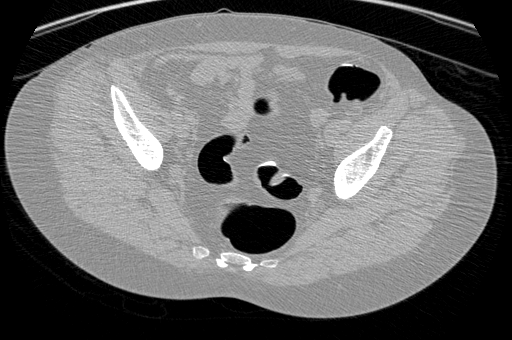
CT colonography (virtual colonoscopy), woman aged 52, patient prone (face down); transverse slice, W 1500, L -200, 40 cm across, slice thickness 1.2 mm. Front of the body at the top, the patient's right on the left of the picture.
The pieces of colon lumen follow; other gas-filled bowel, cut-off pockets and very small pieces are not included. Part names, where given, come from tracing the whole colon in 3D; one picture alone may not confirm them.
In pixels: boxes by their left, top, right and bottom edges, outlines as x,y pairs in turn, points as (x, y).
Level: about 10 cm below the iliac crests. Colon lumen: 5 pieces.
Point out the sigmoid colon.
Near the midline, (l=198, t=135, r=233, b=183), 2.0 cm wide, no fluid; sigmoid colon near the rectum, near the midline, (l=222, t=206, r=294, b=253), 3.6 cm wide, filled with gas; near the midline, (l=255, t=100, r=267, b=112), 0.9 cm wide, gas-filled, no fluid; on the patient's left, outline (261,167,275,167,276,169,276,171,269,178,266,184,267,185,273,187,279,185,287,178,291,178,298,185,301,186,301,190,296,196,290,198,280,198,272,194,262,185,258,173,259,168), 1.4 cm wide, gas, with bright residue at its wall; on the patient's left, (l=329, t=67, r=379, b=101), 2.3 cm wide, no fluid.
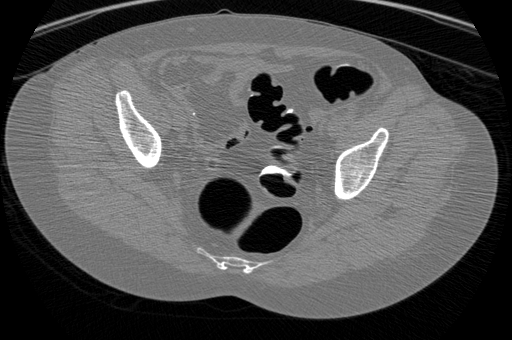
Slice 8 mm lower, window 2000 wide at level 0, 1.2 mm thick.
Colon lumen: 5 pieces.
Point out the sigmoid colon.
On the patient's left, outline (261,74,268,76,271,86,281,88,282,92,279,99,274,99,271,102,273,107,284,106,285,108,279,115,284,117,292,114,297,118,293,124,299,125,300,132,290,136,290,139,295,143,280,140,277,136,280,132,292,127,291,122,283,123,270,131,262,127,264,122,262,119,254,121,250,115,249,99,261,95,259,91,252,89,252,82), 1.8 cm wide, gas-filled; some tagged residue lies along the wall; on the patient's left, (l=261, t=166, r=294, b=196), 1.2 cm wide, about 35% fluid, tagged (1500 HU), up to 10 mm deep, fluid at (l=261, t=166, r=289, b=178); on the patient's left, (l=315, t=67, r=371, b=102), 1.9 cm wide, filled with gas.
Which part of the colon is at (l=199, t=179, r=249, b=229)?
Rectum, 3.6 cm wide, gas-filled, no fluid.
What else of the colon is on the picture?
Rectosigmoid region, (l=239, t=207, r=301, b=252), 3.0 cm wide, gas-filled, no fluid.
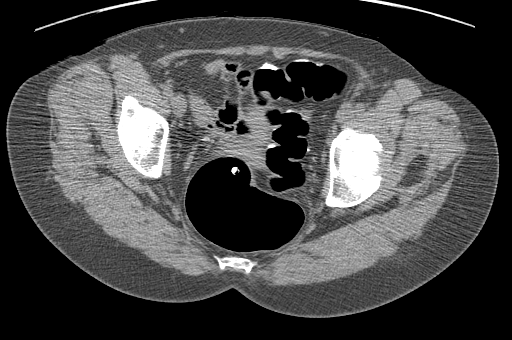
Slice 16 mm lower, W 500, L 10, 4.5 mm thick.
The open lumen of the colon shows in 3 places.
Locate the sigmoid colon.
On the patient's left, outline (298,62,311,63,317,68,329,67,339,75,342,82,330,95,321,99,316,99,314,94,307,95,306,87,302,84,299,86,301,96,297,98,283,93,276,97,267,88,255,87,255,79,260,70,276,73,281,71,284,80,292,84,293,79,287,69,291,64), 2.3 cm wide, gas-filled; some tagged residue lies along the wall; on the patient's left, outline (275,113,277,115,295,114,307,127,304,134,295,134,297,139,305,141,305,150,301,151,302,155,286,157,289,163,299,164,302,174,301,181,281,189,276,189,273,181,282,180,284,176,273,171,268,163,271,149,282,146,274,138,274,132,281,128,284,122,275,122,272,117), 1.5 cm wide, gas-filled; some tagged residue lies along the wall.
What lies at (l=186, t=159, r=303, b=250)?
Rectum near the sigmoid colon, 5.1 cm wide, filled with gas.